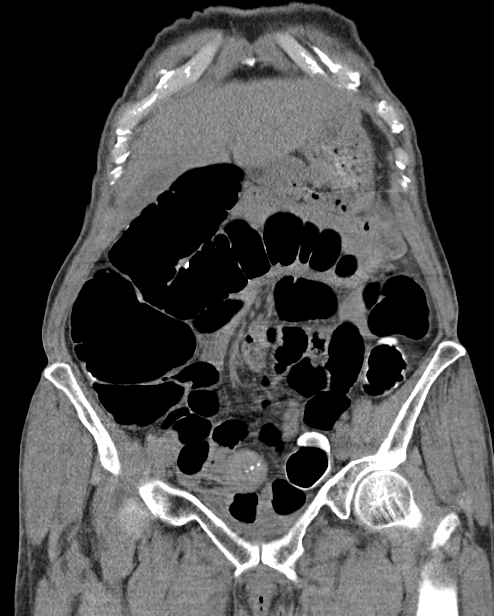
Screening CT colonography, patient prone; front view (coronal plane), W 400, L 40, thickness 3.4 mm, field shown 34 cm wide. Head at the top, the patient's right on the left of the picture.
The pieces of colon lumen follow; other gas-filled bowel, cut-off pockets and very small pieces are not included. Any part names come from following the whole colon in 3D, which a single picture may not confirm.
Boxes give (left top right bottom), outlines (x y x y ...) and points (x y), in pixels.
10 separate pieces of colon lumen.
| Part | Side | Place | Width | Content |
| --- | --- | --- | --- | --- |
| upper cecum or lowest ascending colon | on the patient's right | (72 278 194 381) | 5.4 cm | filled with gas |
| cecum near the ascending colon | on the patient's right | (95 384 180 423) | 2.4 cm | no fluid |
| transverse colon near the hepatic flexure | on the patient's right | outline (216 166 238 172 235 198 220 206 225 216 209 237 172 263 165 287 209 242 216 252 215 240 223 235 230 251 229 228 236 224 258 235 268 268 249 277 236 257 245 284 228 289 213 306 179 316 145 299 110 253 126 232 135 231 130 226 147 207 160 210 159 197 175 195 172 187 180 178) | 3.7 cm | gas-filled, no fluid |
| transverse colon | near the midline | (264 215 301 262) | 2.4 cm | filled with gas |
| sigmoid colon | on the patient's left | (287 452 326 485) | 2.1 cm | gas, with bright residue at its wall |
| transverse colon | on the patient's left | outline (309 225 316 231 317 240 326 232 333 233 337 237 339 245 337 255 332 264 325 268 318 268 311 265 310 261 316 250 315 243 310 248 306 260 304 261 300 258 304 231) | 1.6 cm | gas only |
| sigmoid colon | on the patient's left | (301 433 327 449) | 0.9 cm | fluid-filled, almost no gas, tagged bright, near 660 HU |
| transverse colon | on the patient's left | (338 258 353 273) | 0.9 cm | gas only |
| sigmoid-descending junction | on the patient's left | (366 348 403 392) | 2.1 cm | filled with gas |
| transverse colon | on the patient's left | (369 278 426 336) | 2.4 cm | gas-filled, no fluid |